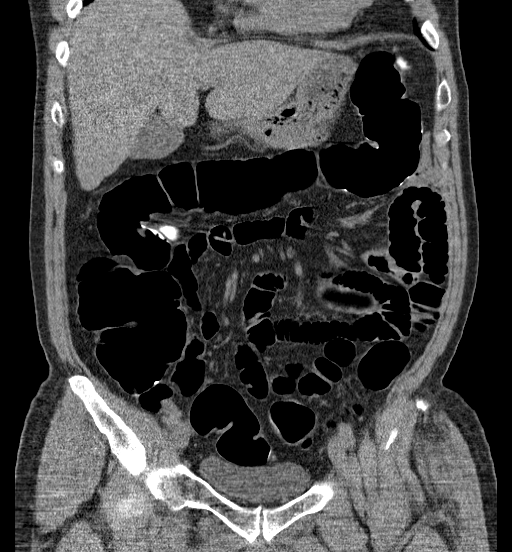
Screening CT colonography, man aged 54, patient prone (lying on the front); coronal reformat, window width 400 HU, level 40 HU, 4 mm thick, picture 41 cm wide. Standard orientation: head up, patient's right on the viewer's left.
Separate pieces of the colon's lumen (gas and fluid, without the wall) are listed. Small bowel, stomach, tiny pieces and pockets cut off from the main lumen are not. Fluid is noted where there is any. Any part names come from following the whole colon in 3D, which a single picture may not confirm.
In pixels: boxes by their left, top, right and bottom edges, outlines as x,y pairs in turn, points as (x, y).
9 separate pieces of colon lumen.
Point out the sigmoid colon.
Near the midline, outline (210,386,229,387,240,396,258,425,257,431,250,437,251,441,262,440,267,446,264,460,242,463,227,458,219,451,218,442,235,425,237,418,234,415,224,425,217,423,205,432,195,428,191,421,193,405), 3.0 cm wide; on the patient's left, (l=277, t=403, r=312, b=441), 2.6 cm wide.
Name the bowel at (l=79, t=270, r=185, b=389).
Cecum near the ascending colon, 4.5 cm wide.
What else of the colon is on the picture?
Upper cecum or lowest ascending colon, on the patient's right, (l=82, t=261, r=104, b=276), 0.9 cm wide.
Transverse colon, on the patient's right, outline (148,175,154,177,169,207,149,210,146,218,137,218,138,225,133,224,131,228,138,237,149,242,152,231,157,237,164,236,166,261,158,268,143,268,129,254,113,253,98,225,104,196,131,179), 3.1 cm wide, gas-filled; some tagged residue lies along the wall.
Transverse colon, on the patient's right, (l=160, t=164, r=196, b=206), 2.3 cm wide.
Transverse colon, across the midline, (l=198, t=151, r=315, b=211), 3.9 cm wide.
Splenic flexure running into the transverse colon, on the patient's left, outline (383,54,390,56,390,64,403,88,397,98,417,107,418,155,414,168,397,184,362,195,332,181,322,161,334,147,352,153,365,145,375,151,381,148,377,140,366,135,367,115,360,112,361,107,351,94,364,61), 3.8 cm wide.
Sigmoid-descending junction, on the patient's left, (l=360, t=342, r=407, b=387), 2.8 cm wide.